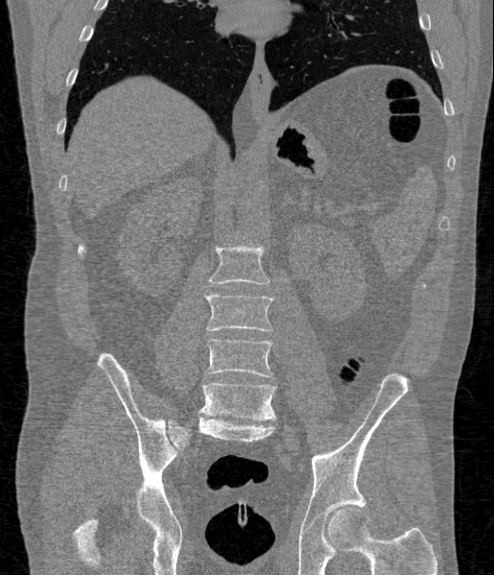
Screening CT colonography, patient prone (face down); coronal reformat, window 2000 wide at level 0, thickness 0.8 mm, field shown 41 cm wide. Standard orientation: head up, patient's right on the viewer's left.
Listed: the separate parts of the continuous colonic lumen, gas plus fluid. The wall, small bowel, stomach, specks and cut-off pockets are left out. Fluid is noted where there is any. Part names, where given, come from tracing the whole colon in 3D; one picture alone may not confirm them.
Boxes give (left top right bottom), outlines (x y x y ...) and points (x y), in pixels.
6 separate pieces of colon lumen.
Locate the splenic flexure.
On the patient's left, (386 80 415 98), 1.5 cm wide; descending colon running into the splenic flexure, on the patient's left, (390 99 418 112), 1.1 cm wide.
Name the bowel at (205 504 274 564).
Rectum, 2.9 cm wide.
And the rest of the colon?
Rectum near the sigmoid colon, near the midline, (207 455 267 489), 2.5 cm wide.
Junction of the sigmoid and descending colon, on the patient's left, (341 368 354 380), 0.8 cm wide.
Descending colon near the splenic flexure, on the patient's left, (390 115 419 141), 2.1 cm wide.